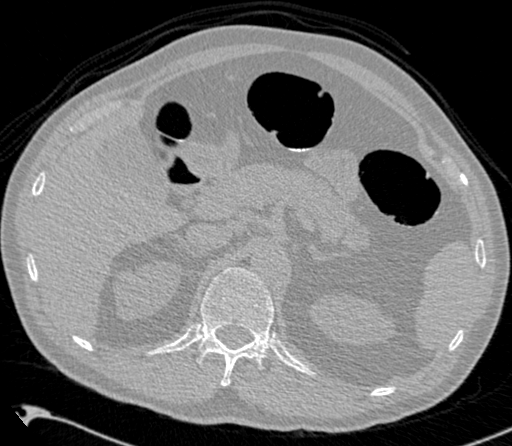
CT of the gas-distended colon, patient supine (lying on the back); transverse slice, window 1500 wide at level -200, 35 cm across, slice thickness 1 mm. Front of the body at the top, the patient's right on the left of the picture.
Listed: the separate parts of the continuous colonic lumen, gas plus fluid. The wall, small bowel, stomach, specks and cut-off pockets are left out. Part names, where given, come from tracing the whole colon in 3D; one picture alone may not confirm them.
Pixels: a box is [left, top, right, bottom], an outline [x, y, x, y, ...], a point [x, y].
The slice lies about 15 cm above the iliac crests. Colon lumen: 3 pieces.
1. Right colic (hepatic) flexure, on the patient's right: [157, 103, 190, 138]; 2.0 cm wide; filled with gas.
2. Transverse colon near the splenic flexure, on the patient's left: [248, 72, 333, 151]; 4.0 cm wide; gas only.
3. Descending colon near the splenic flexure, on the patient's left: [359, 150, 439, 224]; 4.0 cm wide; gas only.
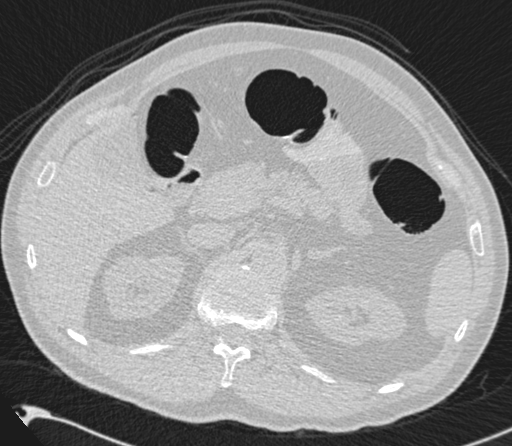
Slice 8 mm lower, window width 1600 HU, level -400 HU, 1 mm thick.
The open lumen of the colon shows in 3 places.
1. Right colic (hepatic) flexure, on the patient's right: [145, 89, 198, 176]; 3.4 cm wide; no fluid.
2. Transverse colon near the splenic flexure, on the patient's left: [246, 70, 326, 141]; 4.1 cm wide; gas only.
3. Descending colon, on the patient's left: [370, 159, 444, 232]; 3.8 cm wide; no fluid.
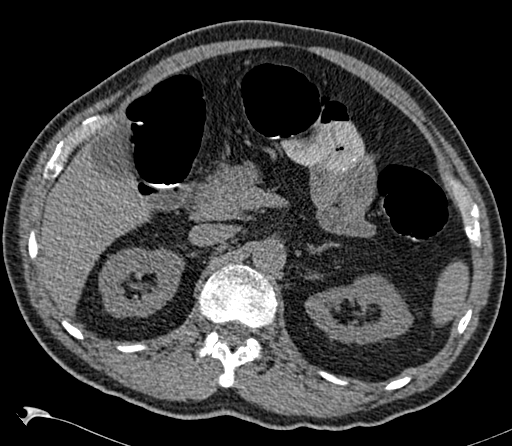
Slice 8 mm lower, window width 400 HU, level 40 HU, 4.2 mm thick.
The open lumen of the colon shows in 4 places.
1. Right colic (hepatic) flexure, on the patient's right: [128, 77, 204, 187]; 4.0 cm wide; a little fluid, tagged bright, near 420 HU, up to 4 mm deep, fluid at [151, 182, 177, 187].
2. Transverse colon, on the patient's left: [244, 66, 317, 135]; 4.0 cm wide; filled with gas.
3. Descending colon, on the patient's left: outline [392, 168, 396, 170, 406, 170, 396, 179, 387, 190, 383, 191, 381, 187, 382, 176, 384, 172]; 0.9 cm wide; no fluid.
4. Descending colon, on the patient's left: [385, 171, 446, 237]; 3.4 cm wide; no fluid.